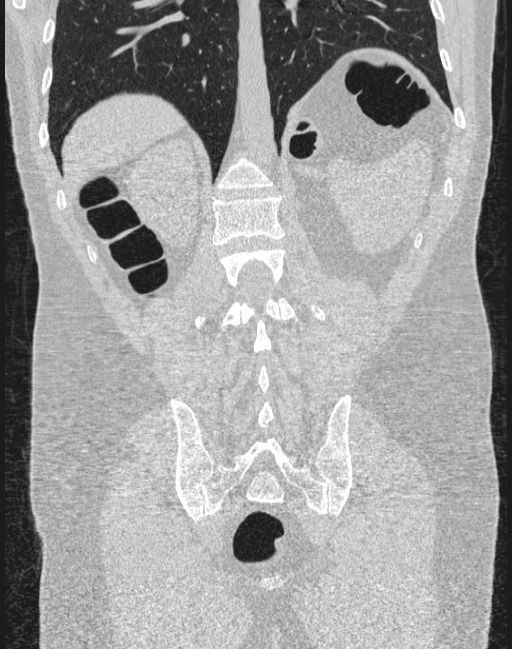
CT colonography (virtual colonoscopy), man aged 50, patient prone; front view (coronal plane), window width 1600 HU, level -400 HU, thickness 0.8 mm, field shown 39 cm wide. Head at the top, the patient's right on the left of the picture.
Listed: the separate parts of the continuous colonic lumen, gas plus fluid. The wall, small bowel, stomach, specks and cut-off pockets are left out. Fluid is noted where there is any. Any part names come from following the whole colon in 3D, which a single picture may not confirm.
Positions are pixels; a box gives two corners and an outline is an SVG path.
The open lumen of the colon shows in 6 places.
Colonic loop, on the patient's right, at x1=80 y1=177 x2=117 y2=207: 1.7 cm wide. Colonic loop, on the patient's right, at outline M121 200L130 205L139 223L111 237L100 236L89 221L87 212L97 208H105L107 205Z: 2.2 cm wide. Colonic loop, on the patient's right, at outline M143 225L153 233L160 244L162 253L155 259L123 268L113 257L109 245L121 240Z: 2.5 cm wide. Colonic loop, on the patient's right, at x1=129 y1=259 x2=166 y2=293: 1.9 cm wide. Rectum, near the midline, at x1=233 y1=512 x2=283 y2=561: 3.0 cm wide. Colonic loop, on the patient's left, at outline M358 62L381 68L386 65L401 68L403 73L394 82L397 84L407 75L410 80L405 88L409 89L415 82L417 88L424 91L428 103L414 111L399 126L376 122L363 112L358 103L357 98L363 90L352 93L345 82L350 68Z: 3.2 cm wide.